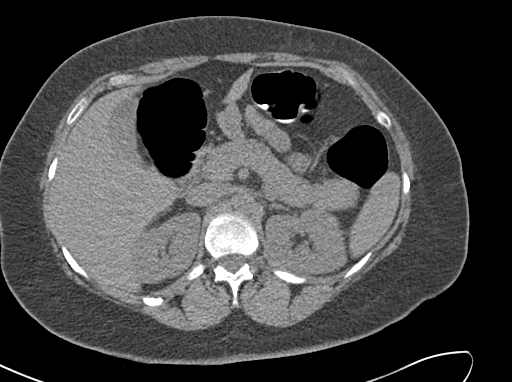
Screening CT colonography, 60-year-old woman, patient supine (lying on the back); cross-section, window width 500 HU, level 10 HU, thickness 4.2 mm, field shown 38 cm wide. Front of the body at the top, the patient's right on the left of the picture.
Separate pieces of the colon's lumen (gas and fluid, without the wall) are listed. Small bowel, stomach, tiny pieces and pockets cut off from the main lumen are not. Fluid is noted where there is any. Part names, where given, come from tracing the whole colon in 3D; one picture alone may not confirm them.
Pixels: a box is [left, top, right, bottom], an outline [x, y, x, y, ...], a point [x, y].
Level: about 11 cm above the iliac crests. 3 separate pieces of colon lumen.
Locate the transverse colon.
On the patient's left, outline [285, 72, 289, 72, 293, 78, 296, 77, 296, 74, 300, 74, 306, 80, 310, 79, 314, 84, 314, 93, 310, 101, 301, 101, 297, 105, 292, 116, 279, 117, 275, 113, 282, 105, 281, 101, 258, 102, 253, 95, 253, 84, 259, 76, 279, 75], 2.1 cm wide, gas-filled; some tagged residue lies along the wall.
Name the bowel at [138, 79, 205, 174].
Hepatic flexure, 4.6 cm wide.
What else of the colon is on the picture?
Descending colon near the splenic flexure, on the patient's left, [328, 127, 386, 186], 3.7 cm wide.